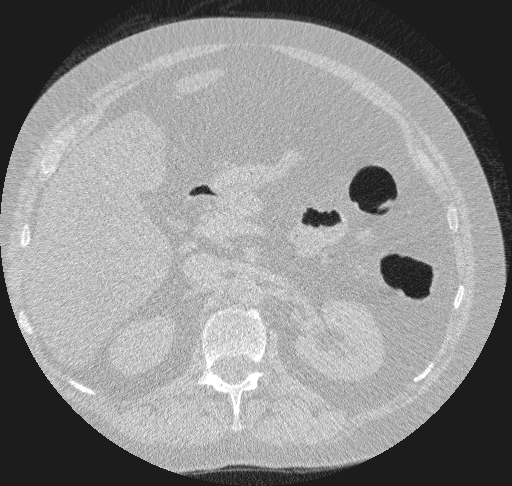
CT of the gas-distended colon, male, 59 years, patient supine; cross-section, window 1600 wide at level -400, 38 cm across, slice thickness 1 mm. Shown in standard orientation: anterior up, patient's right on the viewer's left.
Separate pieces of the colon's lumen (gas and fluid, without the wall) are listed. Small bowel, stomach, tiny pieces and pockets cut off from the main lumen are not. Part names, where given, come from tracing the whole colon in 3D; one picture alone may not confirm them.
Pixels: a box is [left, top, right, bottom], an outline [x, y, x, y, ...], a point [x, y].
Height: about 11 cm above the top of the iliac crests. 2 separate pieces of colon lumen.
| Part | Side | Place | Width | Content |
| --- | --- | --- | --- | --- |
| colon | on the patient's left | [350, 167, 396, 212] | 2.8 cm | gas only |
| colon | on the patient's left | [381, 255, 432, 297] | 2.4 cm | gas-filled, no fluid |
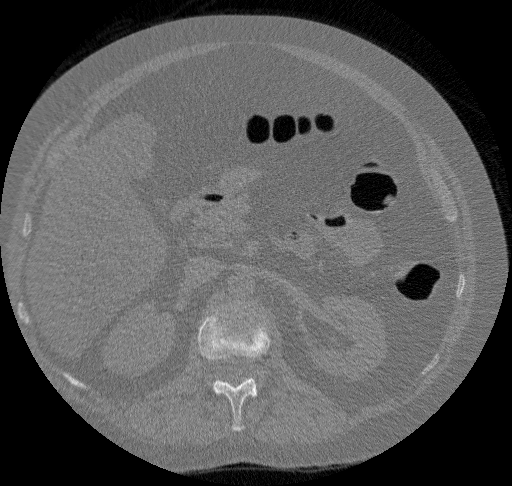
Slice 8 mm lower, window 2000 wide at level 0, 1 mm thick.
Colon lumen: 6 pieces.
| Part | Side | Place | Width | Content |
| --- | --- | --- | --- | --- |
| colon | near the midline | [247, 116, 268, 142] | 1.5 cm | gas-filled, no fluid |
| colon | on the patient's left | [273, 116, 294, 141] | 1.6 cm | gas-filled, no fluid |
| colon | on the patient's left | [299, 118, 309, 133] | 0.7 cm | filled with gas |
| colon | on the patient's left | [316, 116, 332, 130] | 1.0 cm | no fluid |
| colon | on the patient's left | [351, 173, 395, 209] | 2.2 cm | gas only |
| colon | on the patient's left | outline [421, 264, 431, 267, 437, 271, 438, 274, 435, 275, 439, 277, 429, 288, 430, 291, 425, 296, 426, 297, 411, 298, 402, 293, 398, 289, 399, 287, 397, 284, 399, 284, 399, 282, 402, 284, 408, 274, 412, 271, 411, 270, 417, 265] | 2.0 cm | no fluid |
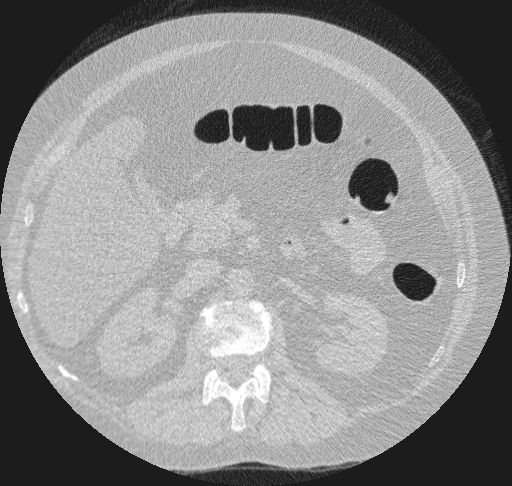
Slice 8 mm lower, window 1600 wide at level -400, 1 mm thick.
The open lumen of the colon shows in 6 places.
| Part | Side | Place | Width | Content |
| --- | --- | --- | --- | --- |
| colon | near the midline | [195, 110, 228, 142] | 2.1 cm | gas-filled, no fluid |
| colon | near the midline | [233, 105, 293, 150] | 2.7 cm | gas-filled, no fluid |
| colon | on the patient's left | [297, 106, 310, 144] | 0.9 cm | gas only |
| colon | on the patient's left | [314, 105, 341, 142] | 2.0 cm | gas-filled, no fluid |
| colon | on the patient's left | [349, 159, 397, 210] | 2.9 cm | no fluid |
| colon | on the patient's left | [393, 263, 435, 300] | 2.2 cm | no fluid |